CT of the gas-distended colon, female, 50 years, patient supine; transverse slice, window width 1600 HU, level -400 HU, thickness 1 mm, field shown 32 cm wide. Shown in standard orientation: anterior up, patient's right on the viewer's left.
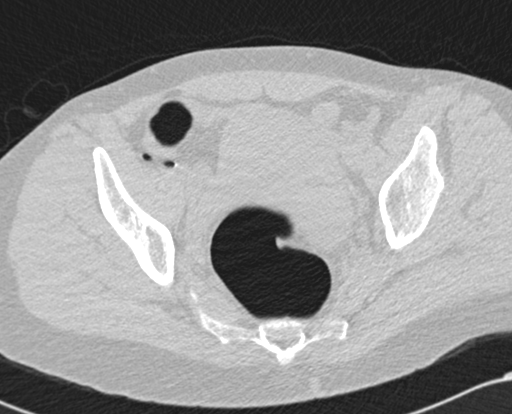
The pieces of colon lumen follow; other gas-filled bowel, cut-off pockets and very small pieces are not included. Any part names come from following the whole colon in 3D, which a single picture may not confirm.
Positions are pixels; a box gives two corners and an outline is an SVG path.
Level: about 12 cm below the top of the iliac crests. The open lumen of the colon shows in 2 places.
1. Cecum, on the patient's right: x1=151 y1=103 x2=190 y2=144; 2.1 cm wide; filled with gas.
2. Rectum near the sigmoid colon, near the midline: x1=211 y1=209 x2=329 y2=316; 4.2 cm wide; gas-filled, no fluid.